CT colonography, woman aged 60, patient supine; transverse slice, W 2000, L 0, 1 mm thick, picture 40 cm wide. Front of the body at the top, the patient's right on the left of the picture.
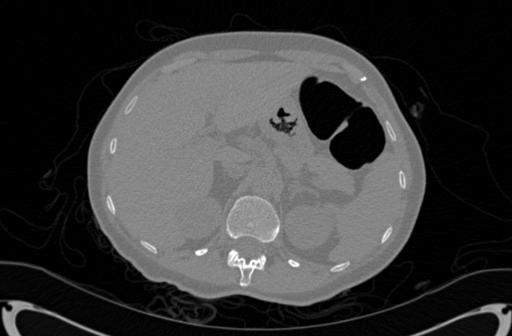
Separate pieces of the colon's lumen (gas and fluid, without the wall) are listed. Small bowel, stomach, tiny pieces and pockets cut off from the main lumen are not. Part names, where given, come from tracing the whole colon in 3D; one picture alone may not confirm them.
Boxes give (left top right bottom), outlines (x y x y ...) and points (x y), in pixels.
The slice lies about 13 cm above the top of the iliac crests. Colon lumen: one piece.
1. Splenic flexure, on the patient's left: outline (311 77 318 84 335 85 361 107 372 111 382 129 384 143 371 161 350 168 338 161 330 150 333 138 349 125 349 115 327 138 319 138 313 133 300 102 301 86); 3.5 cm wide; no fluid.